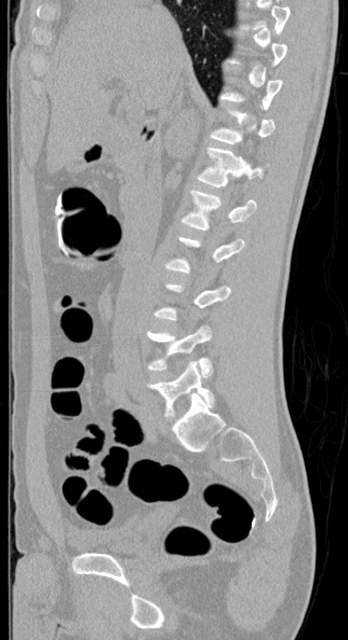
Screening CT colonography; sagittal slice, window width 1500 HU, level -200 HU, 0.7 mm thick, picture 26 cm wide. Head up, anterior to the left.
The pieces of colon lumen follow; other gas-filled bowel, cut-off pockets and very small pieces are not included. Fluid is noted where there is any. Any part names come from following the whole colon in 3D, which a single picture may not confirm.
Boxes give (left top right bottom), outlines (x y x y ...) and points (x y), in pixels.
Position: prone (face down), as the fluid layers on the anterior side.
The plane lies 2 cm right of the midline. The open lumen of the colon shows in 5 places.
1. Transverse colon: (55 187 120 254); 3.8 cm wide; 15% of it is fluid, tagged bright, near 480 HU, fluid at (55 194 69 254).
2. Sigmoid colon: outline (69 477 80 477 85 483 85 487 77 500 78 503 91 490 96 490 110 504 111 516 106 523 98 524 83 517 77 511 78 504 76 502 71 504 66 499 63 492 63 485); 2.0 cm wide.
3. Sigmoid colon: (129 460 187 501); 2.8 cm wide.
4. Rectum: (165 527 209 555); 2.0 cm wide.
5. Rectum near the sigmoid colon: (204 485 252 542); 2.2 cm wide; gas, with bright residue at its wall.